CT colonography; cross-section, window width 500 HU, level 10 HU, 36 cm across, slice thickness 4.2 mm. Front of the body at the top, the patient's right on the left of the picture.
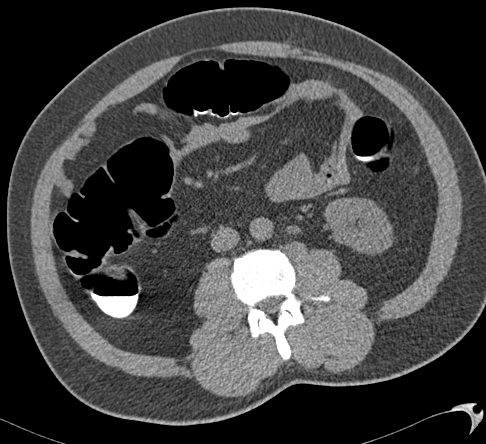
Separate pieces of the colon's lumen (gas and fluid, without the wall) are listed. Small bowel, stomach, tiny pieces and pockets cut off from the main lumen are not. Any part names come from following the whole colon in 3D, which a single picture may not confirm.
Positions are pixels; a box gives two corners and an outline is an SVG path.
The fluid lies against the posterior wall of the bowel, so the patient is supine (lying on the back).
Level: about 5 cm above the iliac crests. 5 separate pieces of colon lumen.
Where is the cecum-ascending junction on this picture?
Cecum near the ascending colon, on the patient's right, outline M141 139L159 142L166 149L172 174L168 189L158 199L170 200L172 211L149 223L122 194L121 207L128 223L124 232L130 238L123 250L117 252L109 244L101 255L94 257L74 247L62 248L55 235L57 217L63 213L75 224L81 222L69 211L70 203L74 196L87 198L82 190L100 169L119 191L109 161Z, 4.2 cm wide, filled with gas; on the patient's right, outline M67 257L73 258L78 261L98 260L99 262L84 271L75 272L69 265Z, 0.9 cm wide, no fluid; on the patient's right, x1=94 y1=279 x2=136 y2=317, 2.4 cm wide, 65% of it is fluid, contrast-tagged, about 900 HU, up to 19 mm deep, fluid at x1=94 y1=293 x2=136 y2=317.
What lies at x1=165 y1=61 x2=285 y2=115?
Transverse colon, 3.5 cm wide, gas-filled; some tagged residue lies along the wall.
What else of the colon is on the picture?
Descending colon, on the patient's left, x1=353 y1=118 x2=386 y2=159, 2.2 cm wide, fluid fills about 5%, contrast-tagged, about 440 HU, up to 4 mm deep, fluid at x1=357 y1=155 x2=369 y2=159.